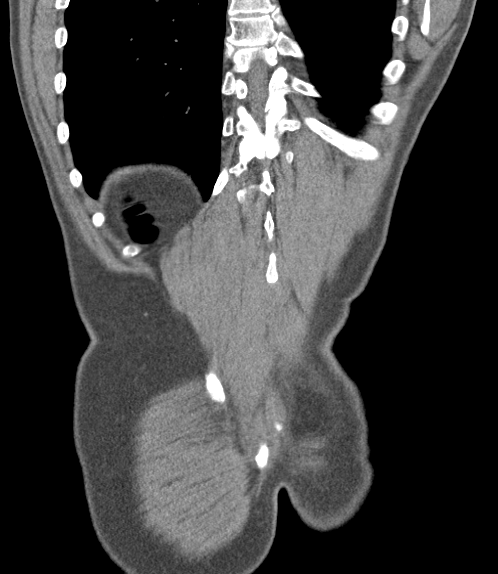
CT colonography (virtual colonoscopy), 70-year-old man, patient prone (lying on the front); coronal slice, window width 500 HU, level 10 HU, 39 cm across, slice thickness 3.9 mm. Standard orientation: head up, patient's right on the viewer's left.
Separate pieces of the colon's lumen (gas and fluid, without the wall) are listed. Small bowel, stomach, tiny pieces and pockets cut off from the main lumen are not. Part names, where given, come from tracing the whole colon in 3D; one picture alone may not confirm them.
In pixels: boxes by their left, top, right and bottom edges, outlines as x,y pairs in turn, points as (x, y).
The open lumen of the colon shows in one place.
1. Ascending colon, on the patient's right: outline (141,216,144,216,147,220,140,224,153,230,152,234,146,238,137,237,134,234,135,229,138,225,132,221,135,218); 1.0 cm wide; filled with gas.